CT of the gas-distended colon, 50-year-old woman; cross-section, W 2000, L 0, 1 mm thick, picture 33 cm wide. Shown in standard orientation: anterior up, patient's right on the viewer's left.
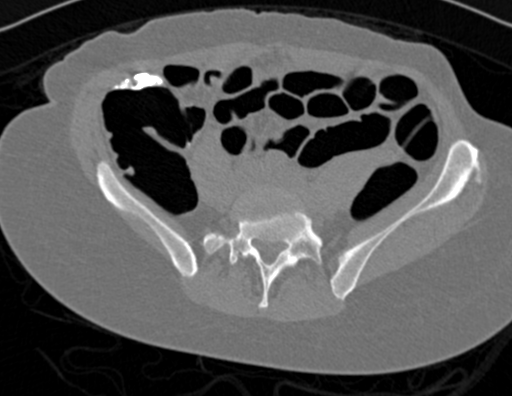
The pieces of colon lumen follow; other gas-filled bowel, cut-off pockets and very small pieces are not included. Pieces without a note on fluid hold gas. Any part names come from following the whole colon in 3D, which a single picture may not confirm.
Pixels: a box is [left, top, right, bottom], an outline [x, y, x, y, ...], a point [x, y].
Patient prone: fluid settles along the anterior wall.
Height: about 3 cm below the top of the iliac crests. The open lumen of the colon shows in 4 places.
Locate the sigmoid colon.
On the patient's left, outline [420, 104, 425, 106, 429, 111, 429, 115, 424, 117, 416, 124, 402, 143, 399, 144, 396, 138, 396, 129, 398, 123, 404, 115], 1.0 cm wide; on the patient's left, [405, 121, 436, 159], 1.6 cm wide.
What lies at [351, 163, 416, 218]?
Junction of the sigmoid and descending colon, 2.2 cm wide.
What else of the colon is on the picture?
Cecum near the ascending colon, on the patient's right, outline [140, 73, 160, 77, 162, 87, 176, 100, 185, 117, 187, 108, 204, 111, 201, 126, 189, 140, 185, 139, 183, 146, 161, 135, 152, 125, 141, 127, 159, 145, 184, 160, 196, 203, 179, 213, 163, 207, 125, 176, 132, 177, 135, 168, 131, 164, 120, 166, 119, 154, 111, 142, 113, 133, 105, 123, 102, 105, 107, 94, 113, 86], 3.2 cm wide, 5% of it is fluid, tagged bright, near 1440 HU, up to 12 mm deep, fluid at [112, 73, 162, 91].
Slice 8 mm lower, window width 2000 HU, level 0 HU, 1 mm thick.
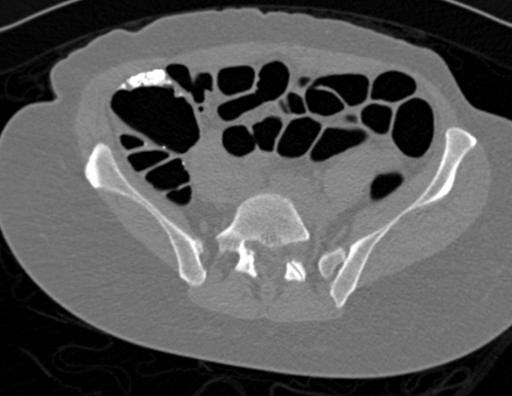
Colon lumen: 8 pieces.
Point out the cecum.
On the patient's right, outline [153, 70, 164, 72, 168, 81, 165, 88, 172, 89, 172, 95, 183, 98, 192, 110, 198, 137, 183, 152, 156, 142, 127, 123, 112, 107, 113, 96, 120, 84, 132, 76], 3.5 cm wide, 15% of it is fluid, tagged bright, near 1150 HU, up to 14 mm deep, fluid at [117, 70, 168, 91]; on the patient's right, [121, 135, 142, 148], 0.8 cm wide; cecum near the ascending colon, on the patient's right, outline [151, 151, 163, 152, 167, 154, 167, 156, 142, 169, 135, 169, 128, 157, 136, 153], 1.1 cm wide.
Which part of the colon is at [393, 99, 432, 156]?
Sigmoid colon, 2.5 cm wide.
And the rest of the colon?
Upper cecum or lowest ascending colon, on the patient's right, [146, 159, 188, 188], 1.6 cm wide.
Upper cecum or lowest ascending colon, on the patient's right, [167, 186, 190, 203], 0.8 cm wide.
Sigmoid colon, on the patient's left, [362, 104, 390, 132], 1.5 cm wide.
Junction of the sigmoid and descending colon, on the patient's left, [372, 175, 401, 197], 1.2 cm wide.
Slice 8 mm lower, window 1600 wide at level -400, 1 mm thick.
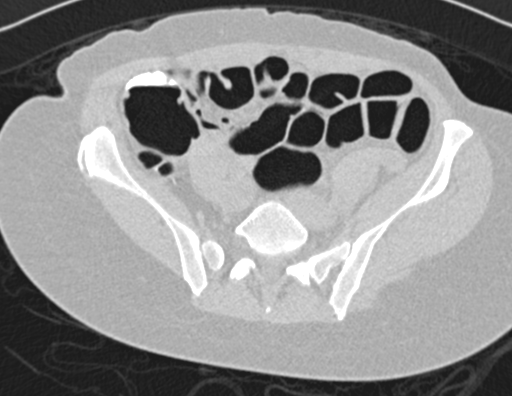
The open lumen of the colon shows in 6 places.
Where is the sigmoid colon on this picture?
Near the midline, [254, 147, 320, 189], 2.3 cm wide; on the patient's left, [326, 104, 362, 146], 2.0 cm wide; on the patient's left, [368, 101, 395, 137], 1.6 cm wide; on the patient's left, [397, 98, 428, 151], 1.6 cm wide.
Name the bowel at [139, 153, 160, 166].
Cecum near the ascending colon, 0.8 cm wide.
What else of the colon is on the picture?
Cecum, on the patient's right, [125, 72, 198, 154], 3.4 cm wide, fluid fills about 15%, tagged bright, near 1280 HU, up to 12 mm deep, fluid at [128, 72, 175, 89].